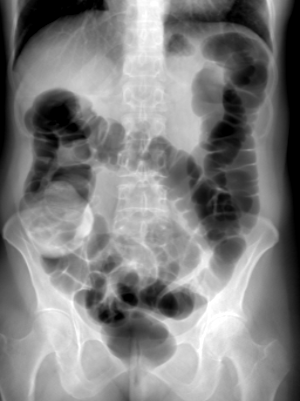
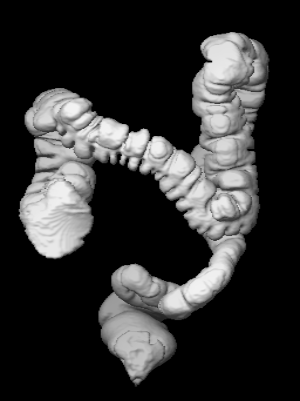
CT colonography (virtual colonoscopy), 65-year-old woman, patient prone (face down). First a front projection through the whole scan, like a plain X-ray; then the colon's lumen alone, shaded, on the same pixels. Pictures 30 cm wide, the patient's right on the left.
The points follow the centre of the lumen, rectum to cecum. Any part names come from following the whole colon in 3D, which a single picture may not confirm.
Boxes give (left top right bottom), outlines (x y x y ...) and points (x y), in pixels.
Rectum: (138 376) -> (144 342) -> (127 324) -> (135 307).
Upper rectum or lowest sigmoid colon: (135 307) -> (157 296) -> (126 284).
Sigmoid colon: (126 284) -> (148 284) -> (180 298) -> (173 307) -> (185 300) -> (213 279) -> (223 267).
Sigmoid-descending junction: (223 267) -> (231 248) -> (216 226) -> (210 210).
Descending colon: (210 210) -> (205 172) -> (225 142) -> (242 108) -> (249 76) -> (250 70).
Splenic flexure: (250 70) -> (230 49) -> (220 51).
Transverse colon: (220 51) -> (218 78) -> (214 105) -> (227 137) -> (233 172) -> (241 207) -> (213 219) -> (190 190) -> (166 162) -> (129 149) -> (93 136) -> (71 118).
Hepatic flexure: (71 118) -> (52 111) -> (58 125).
Ascending colon: (58 125) -> (64 161) -> (64 189).
Upper cecum or lowest ascending colon: (64 189) -> (52 205).
Cecum: (52 205) -> (51 230).
Length along the centre, lowest rectum to cecum: 140 cm. Gas 1,460 mL, fluid 180 mL. Most fluid lies in the cecum (70 mL). Widest in the rectum, 4.4 cm. Above the iliac crests, the splenic flexure rises 15 cm and the hepatic flexure 9 cm.